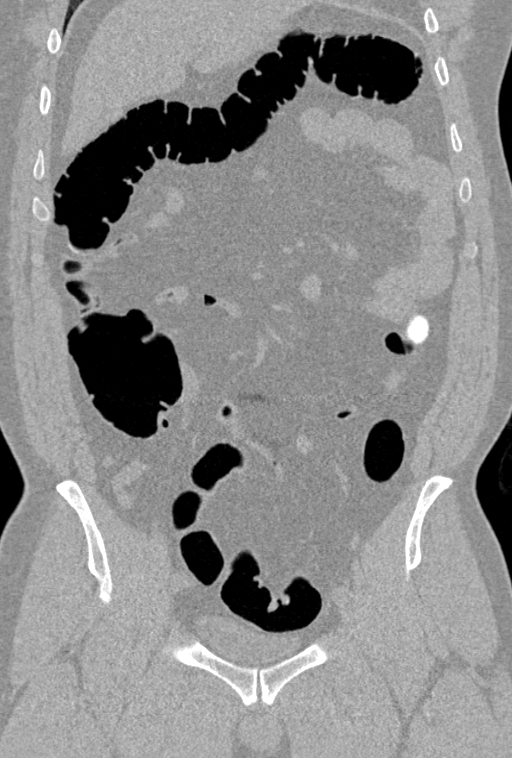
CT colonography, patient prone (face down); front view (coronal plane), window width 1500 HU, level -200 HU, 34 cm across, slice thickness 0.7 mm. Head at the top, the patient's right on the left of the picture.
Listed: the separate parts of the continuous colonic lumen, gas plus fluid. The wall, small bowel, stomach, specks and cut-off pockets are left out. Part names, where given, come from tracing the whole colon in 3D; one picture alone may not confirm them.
Pixels: a box is [left, top, right, bottom], an outline [x, y, x, y, ...], a point [x, y].
The open lumen of the colon shows in 8 places.
| Part | Side | Place | Width | Content |
| --- | --- | --- | --- | --- |
| transverse colon near the left colic (splenic) flexure | across the midline | outline [305, 33, 314, 43, 319, 39, 319, 58, 326, 39, 335, 36, 344, 38, 344, 48, 351, 37, 369, 35, 405, 46, 420, 62, 414, 69, 415, 74, 421, 70, 417, 83, 396, 103, 378, 98, 377, 89, 366, 97, 359, 83, 350, 94, 336, 85, 336, 73, 322, 80, 308, 55, 302, 85, 293, 84, 292, 98, 275, 100, 264, 130, 247, 147, 232, 147, 218, 161, 205, 156, 186, 163, 179, 161, 181, 151, 169, 157, 169, 142, 163, 157, 149, 144, 151, 166, 136, 164, 137, 181, 121, 180, 132, 188, 124, 211, 114, 222, 100, 219, 108, 226, 101, 244, 72, 243, 68, 226, 55, 222, 54, 196, 62, 195, 55, 188, 62, 175, 70, 176, 67, 169, 86, 146, 126, 120, 131, 109, 156, 100, 163, 102, 165, 114, 169, 102, 186, 106, 187, 125, 194, 108, 213, 108, 225, 126, 221, 107, 231, 95, 252, 101, 238, 89, 242, 75, 253, 70, 260, 76, 260, 58, 272, 52, 281, 58, 281, 40] | 3.8 cm | no fluid |
| cecum | on the patient's right | outline [132, 309, 140, 311, 151, 325, 151, 331, 140, 338, 143, 344, 156, 337, 169, 340, 181, 382, 180, 394, 172, 404, 158, 401, 165, 410, 161, 408, 156, 413, 154, 432, 143, 437, 130, 435, 105, 418, 95, 406, 95, 394, 88, 392, 69, 350, 68, 334, 75, 327, 83, 333, 89, 326, 85, 320, 90, 315, 126, 317] | 5.0 cm | filled with gas |
| sigmoid colon | on the patient's right | [173, 491, 199, 527] | 1.5 cm | gas only |
| sigmoid colon | on the patient's right | [181, 532, 222, 584] | 2.2 cm | gas-filled, no fluid |
| sigmoid colon | on the patient's right | outline [219, 444, 227, 444, 235, 449, 240, 456, 239, 463, 233, 465, 224, 475, 218, 477, 209, 488, 201, 487, 195, 482, 192, 475, 194, 466, 212, 447] | 1.9 cm | gas-filled, no fluid |
| sigmoid colon | near the midline | outline [243, 553, 252, 557, 258, 569, 252, 581, 257, 582, 259, 589, 263, 587, 268, 591, 267, 613, 278, 608, 278, 600, 282, 606, 289, 605, 291, 597, 285, 591, 301, 578, 319, 595, 320, 607, 315, 617, 304, 626, 274, 631, 265, 630, 232, 611, 221, 591, 234, 570, 234, 562] | 2.3 cm | filled with gas |
| junction of the sigmoid and descending colon | on the patient's left | [365, 420, 403, 481] | 2.5 cm | no fluid |
| descending colon | on the patient's left | [405, 315, 428, 343] | 1.3 cm | fluid-filled, almost no gas, tagged bright, near 980 HU |